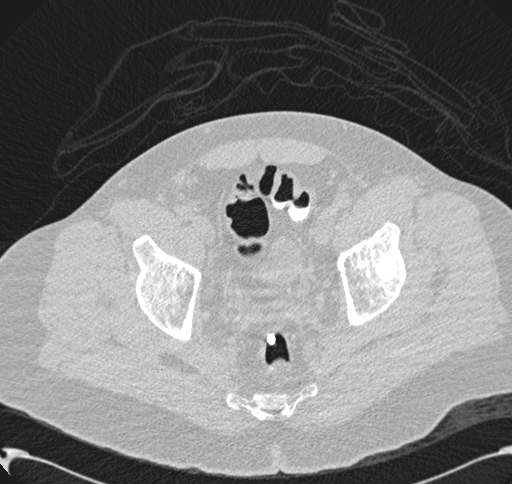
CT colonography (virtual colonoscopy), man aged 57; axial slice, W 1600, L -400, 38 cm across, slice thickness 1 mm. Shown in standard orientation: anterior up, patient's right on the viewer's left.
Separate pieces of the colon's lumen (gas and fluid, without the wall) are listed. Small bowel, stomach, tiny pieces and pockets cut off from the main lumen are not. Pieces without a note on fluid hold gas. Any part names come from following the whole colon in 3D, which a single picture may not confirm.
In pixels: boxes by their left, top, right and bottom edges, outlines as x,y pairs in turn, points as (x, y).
The fluid lies against the back wall of the bowel, so the patient is supine.
Level: about 12 cm below the iliac crests. Colon lumen: 3 pieces.
| Part | Side | Place | Width | Content |
| --- | --- | --- | --- | --- |
| colonic loop | near the midline | (l=227, t=198, r=268, b=236) | 2.5 cm | gas |
| colonic loop | near the midline | outline (268,166,275,167,275,170,272,176,272,184,270,190,267,194,265,194,260,189,260,181,265,174,266,168) | 0.9 cm | gas |
| colonic loop | on the patient's left | outline (283,175,285,175,287,179,291,179,291,197,292,203,294,205,295,201,301,196,303,192,308,197,307,205,309,209,306,216,301,220,293,219,286,205,281,208,278,208,274,205,275,196,282,183) | 1.4 cm | 50% of it is fluid, contrast-tagged, about 940 HU, up to 16 mm deep, fluid at (l=274, t=199, r=309, b=220) |